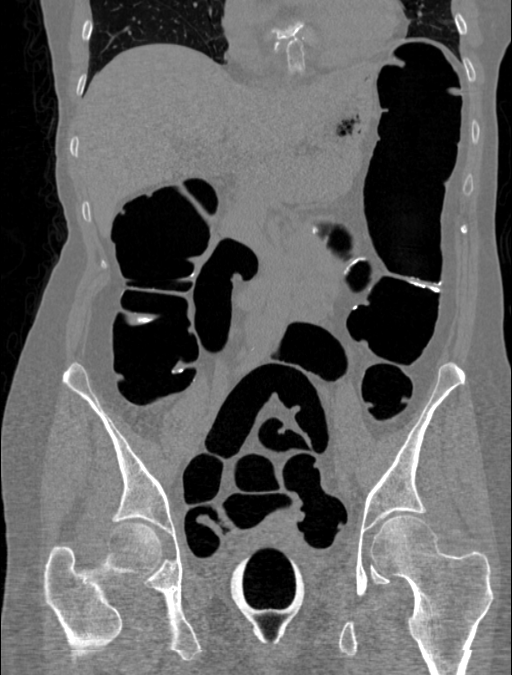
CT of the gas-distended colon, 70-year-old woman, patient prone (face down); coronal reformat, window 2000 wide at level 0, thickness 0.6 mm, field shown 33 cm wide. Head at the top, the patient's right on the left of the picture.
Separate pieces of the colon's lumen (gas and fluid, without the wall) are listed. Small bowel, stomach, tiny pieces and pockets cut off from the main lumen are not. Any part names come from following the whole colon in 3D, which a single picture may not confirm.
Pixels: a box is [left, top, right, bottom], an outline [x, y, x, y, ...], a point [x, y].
10 separate pieces of colon lumen.
Colonic loop, on the patient's right, at [112, 187, 209, 290]: 4.9 cm wide, no fluid. Colonic loop, on the patient's right, at [113, 290, 197, 404]: 3.8 cm wide, gas, with bright residue at its wall. Colonic loop, on the patient's right, at outline [189, 179, 200, 179, 212, 188, 216, 198, 215, 209, 213, 212, 209, 212, 204, 205, 188, 190, 184, 183]: 1.1 cm wide, gas only. Rectum, near the midline, at [230, 549, 304, 642]: 4.4 cm wide, part gas, part fluid. Colonic loop, on the patient's left, at outline [297, 455, 314, 458, 312, 467, 318, 471, 321, 490, 327, 496, 336, 498, 346, 513, 345, 522, 339, 521, 336, 524, 337, 531, 331, 543, 325, 547, 312, 546, 304, 532, 299, 530, 298, 523, 306, 516, 301, 510, 304, 502, 296, 491, 289, 490, 285, 485, 285, 465]: 2.3 cm wide, gas only. Colonic loop, on the patient's left, at [329, 228, 349, 251]: 1.2 cm wide, filled with gas. Colonic loop, on the patient's left, at [347, 262, 369, 290]: 1.2 cm wide, gas, with bright residue at its wall. Colonic loop, on the patient's left, at [347, 276, 438, 364]: 4.4 cm wide, gas, with bright residue at its wall. Colonic loop, on the patient's left, at [362, 364, 411, 419]: 2.6 cm wide, gas-filled, no fluid. Colonic loop, on the patient's left, at [364, 42, 461, 280]: 5.0 cm wide, gas only.